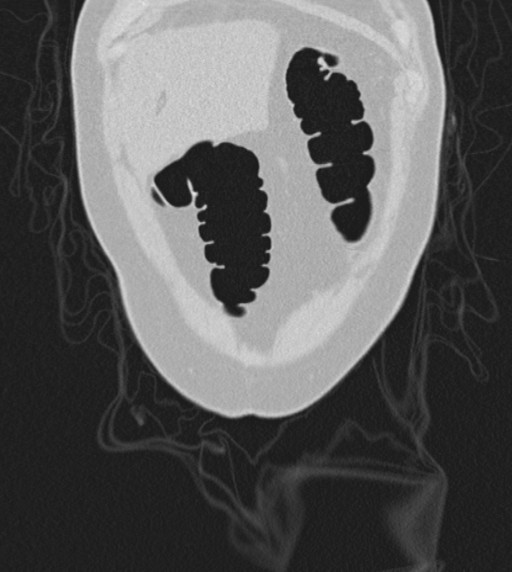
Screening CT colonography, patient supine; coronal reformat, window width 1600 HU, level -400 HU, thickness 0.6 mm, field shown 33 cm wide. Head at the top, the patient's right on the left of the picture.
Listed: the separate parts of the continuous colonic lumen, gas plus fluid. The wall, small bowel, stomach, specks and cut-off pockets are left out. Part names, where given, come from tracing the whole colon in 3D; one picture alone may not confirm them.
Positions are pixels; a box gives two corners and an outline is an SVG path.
The open lumen of the colon shows in 2 places.
1. Colon, on the patient's right: outline M203 142L214 148L230 143L249 150L257 160V177L262 181L258 189L266 195L262 211L270 226L260 236L269 238L270 247L264 251L269 255L267 262L260 265L268 269V274L262 284L249 288L254 293L252 300L236 304L242 309L240 315L229 312L212 287V271L224 269L225 265L206 258V245L215 242L201 237L199 227L206 222L199 220L198 213L208 206L196 205L199 194L187 177L190 201L179 206L166 199L155 181L166 166Z; 4.1 cm wide; gas-filled, no fluid.
2. Colon, on the patient's left: outline M305 48L321 54L316 63L320 72L328 70L322 78L325 81L338 73L355 84L363 110L362 116L351 119L350 124L365 122L371 132L370 146L361 153L371 158L373 164L365 186L369 215L356 239H347L332 218L335 208L352 203L355 198L332 202L323 195L317 171L333 163H317L311 157L308 142L322 133L303 130V118L295 114V104L288 95L287 70L294 55Z; 3.4 cm wide; filled with gas.